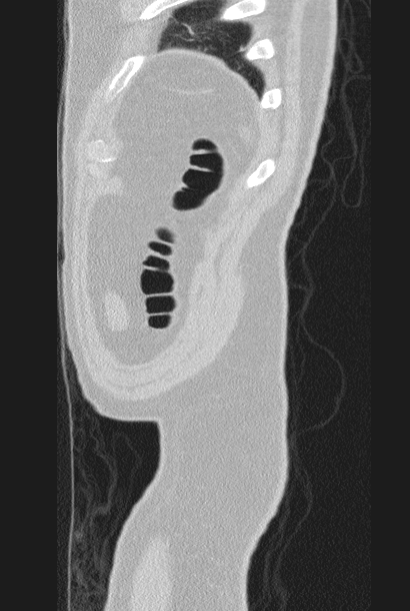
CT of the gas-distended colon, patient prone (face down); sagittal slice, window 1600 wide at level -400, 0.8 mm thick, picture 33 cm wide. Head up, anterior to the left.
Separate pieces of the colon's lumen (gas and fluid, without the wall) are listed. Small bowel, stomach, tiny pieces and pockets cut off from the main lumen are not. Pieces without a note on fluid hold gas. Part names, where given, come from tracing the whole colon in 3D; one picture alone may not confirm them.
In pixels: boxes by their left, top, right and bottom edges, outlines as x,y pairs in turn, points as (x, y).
The plane lies 16 cm left of the midline. Colon lumen: 7 pieces.
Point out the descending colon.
(l=141, t=270, r=172, b=294), 1.7 cm wide; (l=144, t=257, r=168, b=269), 0.8 cm wide; (l=146, t=297, r=173, b=312), 1.2 cm wide; (l=149, t=315, r=168, b=327), 0.9 cm wide; (l=150, t=243, r=170, b=254), 0.7 cm wide; outline (212,153,216,153,221,161,221,176,217,186,195,207,178,208,175,203,176,194,184,192,183,189,189,188,183,180,184,175,189,170,213,171,207,167,192,164,191,156), 2.0 cm wide; (l=194, t=140, r=214, b=149), 0.6 cm wide.